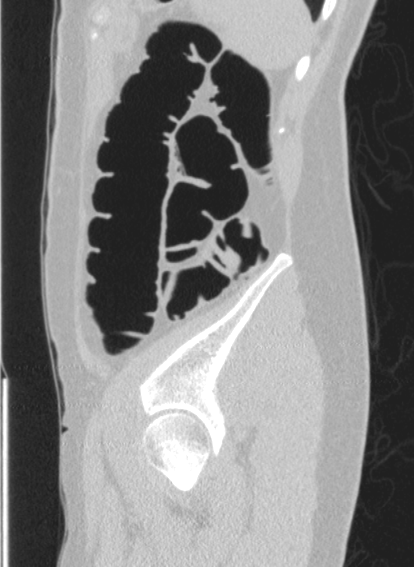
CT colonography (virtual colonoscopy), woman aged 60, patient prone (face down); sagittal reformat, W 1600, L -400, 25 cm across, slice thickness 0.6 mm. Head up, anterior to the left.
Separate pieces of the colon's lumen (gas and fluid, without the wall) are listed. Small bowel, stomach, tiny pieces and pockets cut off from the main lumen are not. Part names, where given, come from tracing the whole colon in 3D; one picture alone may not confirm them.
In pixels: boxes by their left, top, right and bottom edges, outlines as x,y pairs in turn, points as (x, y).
The plane lies 10 cm left of the midline. Colon lumen: 6 pieces.
Splenic flexure running into the transverse colon at outline (168,23,199,25,220,48,210,60,193,42,190,54,182,52,204,71,193,96,186,96,186,110,179,119,168,114,174,127,161,133,167,139,161,140,167,148,167,184,160,204,156,302,143,314,152,322,146,333,119,331,137,341,112,353,87,298,88,287,97,282,87,261,101,251,91,244,89,227,96,217,112,216,93,202,98,181,115,174,102,170,98,155,110,140,110,112,151,58,148,41): 3.7 cm wide, no fluid. Sigmoid colon at outline (197,116,208,117,215,130,229,140,236,159,229,168,241,169,247,194,242,206,222,219,202,208,200,214,211,223,203,238,166,246,167,208,176,185,185,183,203,189,212,186,200,176,187,174,176,138,182,125): 2.9 cm wide, gas only. Junction of the sigmoid and descending colon at (l=167, t=248, r=195, b=260): 0.6 cm wide, no fluid. Junction of the sigmoid and descending colon at outline (207,263,221,275,227,277,226,285,214,297,208,299,202,294,198,294,194,305,190,309,184,310,182,317,175,313,171,315,171,318,169,317,167,307,173,297,180,273,187,269,205,268): 1.7 cm wide, gas only. Descending colon near the splenic flexure at outline (225,52,240,57,256,69,266,84,268,162,259,167,248,162,241,143,223,124,219,115,226,110,226,105,211,100,220,92,211,71): 2.8 cm wide, gas-filled, no fluid. Descending colon at outline (234,219,240,224,240,235,245,239,252,238,253,227,255,227,258,232,260,246,267,252,265,258,263,258,262,252,259,251,254,262,249,264,245,270,242,271,242,257,236,250,226,243,224,231,224,228,229,221): 1.2 cm wide, no fluid.